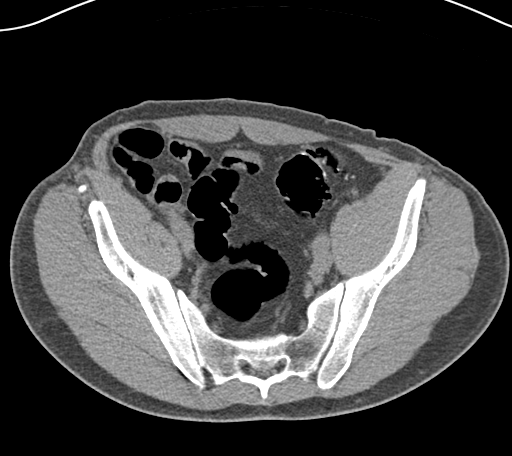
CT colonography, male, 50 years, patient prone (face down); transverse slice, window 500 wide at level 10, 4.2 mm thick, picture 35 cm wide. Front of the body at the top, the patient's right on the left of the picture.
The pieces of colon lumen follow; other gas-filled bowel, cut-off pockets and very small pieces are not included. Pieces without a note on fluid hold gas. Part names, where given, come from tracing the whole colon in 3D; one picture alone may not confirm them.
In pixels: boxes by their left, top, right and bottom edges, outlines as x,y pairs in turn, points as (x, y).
The slice lies about 8 cm below the iliac crests. The open lumen of the colon shows in 3 places.
Sigmoid colon, on the patient's right, at outline (219,171,233,174,235,182,226,195,229,205,223,200,218,202,228,219,227,227,220,233,226,245,219,256,212,258,199,250,195,228,197,223,206,223,207,218,196,215,190,209,189,198,193,187,205,177,220,186,221,182,214,175): 2.0 cm wide. Sigmoid colon near the rectum, near the midline, at outline (260,245,274,252,273,255,282,264,285,272,282,289,262,299,250,313,239,316,215,301,213,289,219,279,230,272,252,271,263,279,268,277,269,273,264,270,263,264,252,260,246,254,253,246): 2.9 cm wide. Sigmoid colon, on the patient's left, at outline (298,156,305,157,319,169,320,174,315,174,312,179,314,182,322,182,318,184,318,187,324,189,324,194,330,195,328,198,316,196,314,199,319,202,319,206,314,211,295,207,289,193,286,191,283,194,277,183,284,165): 2.2 cm wide.